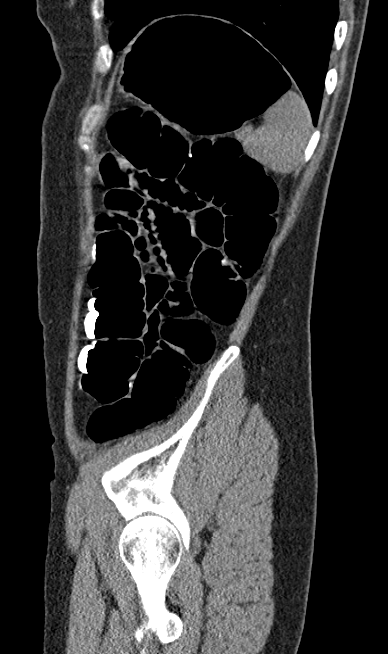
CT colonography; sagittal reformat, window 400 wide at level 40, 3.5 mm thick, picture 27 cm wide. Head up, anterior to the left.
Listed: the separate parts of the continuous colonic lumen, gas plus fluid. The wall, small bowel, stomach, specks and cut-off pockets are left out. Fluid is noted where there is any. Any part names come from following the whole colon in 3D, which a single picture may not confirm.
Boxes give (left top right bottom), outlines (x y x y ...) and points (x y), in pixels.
The fluid lies against the front wall of the bowel, so the patient is prone (face down).
The plane lies 9 cm left of the midline. Colon lumen: 8 pieces.
1. Transverse colon: (78 341 141 402); 3.1 cm wide; about 10% fluid, tagged (1540 HU), fluid at (78 342 97 372).
2. Transverse colon: (84 232 144 337); 3.5 cm wide; 10% of it is fluid, tagged bright, near 1520 HU, up to 11 mm deep, fluid at (84 298 99 337).
3. Sigmoid colon near the descending colon: outline (162 342 188 364 180 365 187 372 187 378 183 381 181 393 171 396 174 402 170 410 139 427 112 436 93 437 89 427 94 414 103 407 133 398 142 365 152 361 158 351 166 352); 2.9 cm wide.
4. Transverse colon: (97 216 113 229); 0.8 cm wide.
5. Descending colon running into the left colic (splenic) flexure: outline (130 110 137 111 140 119 147 114 154 115 159 122 159 139 164 137 165 127 168 127 185 143 186 154 176 173 155 175 150 171 150 165 135 165 114 145 109 135 112 118); 2.8 cm wide.
6. Junction of the sigmoid and descending colon: outline (169 321 195 321 205 326 205 331 212 345 211 352 205 360 194 360 188 353 187 347 176 344 163 336 163 326); 1.9 cm wide.
7. Descending colon: outline (224 140 237 142 241 150 238 161 247 157 255 162 276 190 275 207 266 213 274 229 259 263 248 274 242 274 242 264 226 252 226 243 231 240 226 234 227 217 235 216 224 211 228 201 217 205 214 192 210 198 204 198 179 176 193 157 196 144 207 141 213 148); 3.4 cm wide.
8. Descending colon: (192 250 244 322); 2.7 cm wide.